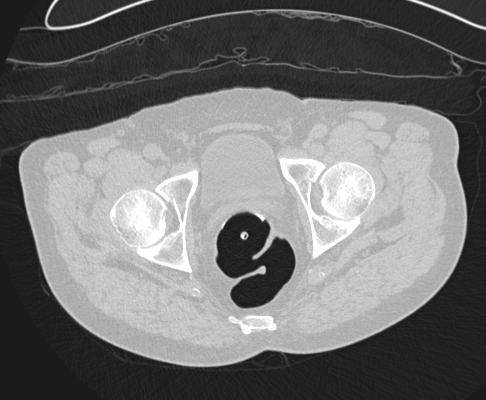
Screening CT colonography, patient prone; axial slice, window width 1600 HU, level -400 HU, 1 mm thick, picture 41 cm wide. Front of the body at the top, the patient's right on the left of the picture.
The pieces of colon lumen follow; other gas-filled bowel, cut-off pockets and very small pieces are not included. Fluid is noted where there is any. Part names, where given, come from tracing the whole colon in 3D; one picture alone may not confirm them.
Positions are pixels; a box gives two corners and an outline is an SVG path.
The slice lies about 14 cm below the top of the iliac crests. Colon lumen: one piece.
1. Rectum near the sigmoid colon, near the midline: outline M245 213L265 221L269 227L263 245L251 256L252 260L259 258L276 238L287 242L294 257L289 278L272 298L247 307L233 300L232 289L243 279L264 275L266 266L261 264L232 277L217 262L220 232L230 218Z; 3.5 cm wide; gas, with bright residue at its wall.